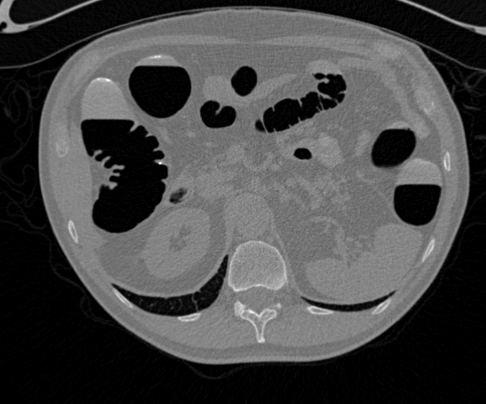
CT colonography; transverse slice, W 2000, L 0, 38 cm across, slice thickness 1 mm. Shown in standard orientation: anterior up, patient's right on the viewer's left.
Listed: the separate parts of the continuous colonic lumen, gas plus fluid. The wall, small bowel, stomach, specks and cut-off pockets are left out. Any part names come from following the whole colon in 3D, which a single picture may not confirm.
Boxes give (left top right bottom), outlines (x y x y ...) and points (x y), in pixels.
Position: prone, as the fluid layers on the anterior side.
Height: about 12 cm above the top of the iliac crests. The open lumen of the colon shows in 4 places.
1. Loop of colon, on the patient's right: outline (101 81 120 90 133 117 128 132 141 126 146 138 153 136 157 146 152 151 163 154 153 162 166 167 166 176 160 179 164 189 159 202 133 227 118 232 96 224 93 209 102 186 110 190 116 187 118 183 110 177 119 177 120 173 114 170 123 170 125 166 114 163 106 167 111 156 96 159 103 152 100 148 90 155 81 127 87 94); 3.8 cm wide; fluid fills about 20%, about 140 HU, up to 31 mm deep, fluid at (83 81 133 120).
2. Loop of colon, on the patient's right: (129 54 190 117); 4.5 cm wide; 15% of it is fluid, near 140 HU, up to 11 mm deep, fluid at (136 54 181 67).
3. Loop of colon, on the patient's left: (372 122 414 166); 2.7 cm wide; fluid fills about 10%, near 140 HU, up to 6 mm deep, fluid at (387 122 408 129).
4. Loop of colon, on the patient's left: (394 159 441 224); 3.4 cm wide; fluid fills about 35%, near 140 HU, up to 22 mm deep, fluid at (397 159 441 186).